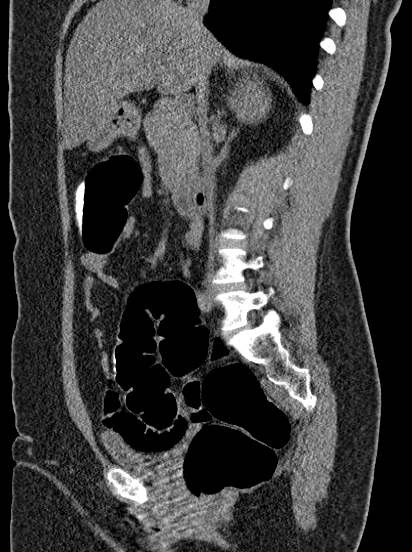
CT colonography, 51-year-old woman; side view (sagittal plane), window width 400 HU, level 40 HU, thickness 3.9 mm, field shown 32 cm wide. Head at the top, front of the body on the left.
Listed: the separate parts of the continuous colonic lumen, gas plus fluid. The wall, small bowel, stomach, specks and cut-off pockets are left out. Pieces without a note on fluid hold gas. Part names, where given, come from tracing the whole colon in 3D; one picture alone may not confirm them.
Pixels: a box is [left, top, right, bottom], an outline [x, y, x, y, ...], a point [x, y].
Patient prone: fluid settles along the front wall.
The plane lies 2 cm right of the midline. Colon lumen: 4 pieces.
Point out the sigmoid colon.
Outline [169, 283, 179, 283, 192, 291, 198, 322, 191, 327, 204, 328, 207, 338, 200, 364, 176, 374, 165, 364, 160, 347, 168, 337, 160, 333, 166, 312, 155, 316, 147, 305, 142, 307, 152, 326, 154, 349, 143, 349, 140, 354, 152, 357, 149, 370, 159, 366, 167, 376, 168, 384, 161, 393, 174, 400, 174, 414, 167, 425, 160, 427, 144, 418, 143, 409, 135, 412, 128, 406, 127, 396, 135, 388, 130, 385, 124, 389, 116, 378, 116, 349, 126, 341, 120, 334, 132, 297, 152, 285], 3.2 cm wide; sigmoid colon near the rectum, outline [236, 365, 244, 367, 252, 375, 265, 400, 285, 419, 287, 438, 281, 446, 272, 446, 245, 426, 219, 418, 208, 407, 204, 392, 208, 377, 215, 371], 4.2 cm wide.
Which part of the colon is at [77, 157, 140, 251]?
Transverse colon, 3.6 cm wide, fluid fills about 10%, tagged (500 HU), up to 8 mm deep, fluid at [77, 183, 86, 231].
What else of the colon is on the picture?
Rectum, [186, 426, 275, 493], 4.4 cm wide.